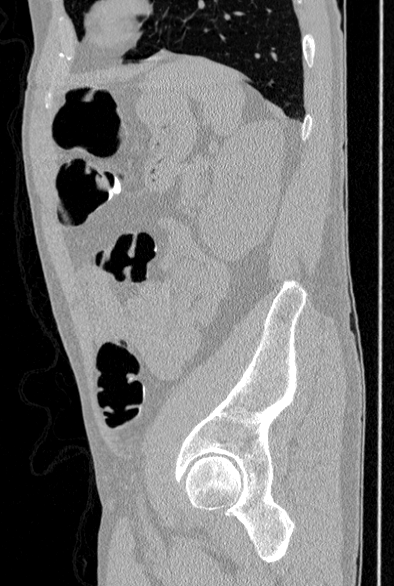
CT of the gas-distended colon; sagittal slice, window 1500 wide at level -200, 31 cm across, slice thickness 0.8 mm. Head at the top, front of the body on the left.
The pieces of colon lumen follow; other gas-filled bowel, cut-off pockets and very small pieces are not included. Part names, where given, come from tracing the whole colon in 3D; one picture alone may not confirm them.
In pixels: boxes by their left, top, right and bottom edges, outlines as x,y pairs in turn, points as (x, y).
The fluid lies against the back wall of the bowel, so the patient is supine (lying on the back).
The plane lies 8 cm left of the midline. The open lumen of the colon shows in 4 places.
Colonic loop at (l=53, t=88, r=119, b=156): 3.7 cm wide, gas-filled, no fluid. Colonic loop at outline (76,159,84,162,83,172,86,175,92,170,96,172,94,181,97,190,107,192,113,186,105,172,117,178,120,184,118,193,100,203,78,224,72,222,71,215,64,207,56,180,61,167,65,164,66,169): 2.9 cm wide, 10% of it is fluid, tagged bright, near 980 HU, up to 11 mm deep, fluid at (l=107, t=179, r=120, b=199). Colonic loop at (l=97, t=343, r=141, b=426): 2.5 cm wide, gas-filled; some tagged residue lies along the wall. Colonic loop at outline (141,233,145,233,152,239,152,250,154,252,154,255,145,263,145,278,140,281,133,281,131,275,133,266,128,264,121,270,124,278,122,280,116,279,115,275,104,267,105,263,110,260,111,253,121,236,131,235,131,241,126,254,128,257,133,258,136,252,138,235): 1.4 cm wide, filled with gas.